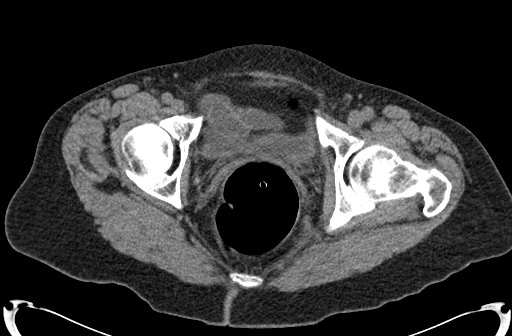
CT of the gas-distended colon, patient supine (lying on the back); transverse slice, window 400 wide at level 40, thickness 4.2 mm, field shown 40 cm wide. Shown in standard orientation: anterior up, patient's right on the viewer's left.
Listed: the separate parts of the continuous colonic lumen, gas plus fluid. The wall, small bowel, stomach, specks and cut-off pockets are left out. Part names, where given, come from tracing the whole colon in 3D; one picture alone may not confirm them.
Pixels: a box is [left, top, right, bottom], an outline [x, y, x, y, ...], a point [x, y].
Height: about 15 cm below the iliac crests. One piece of colon lumen.
1. Rectum, near the midline: [217, 166, 297, 252]; 4.8 cm wide; gas-filled, no fluid.